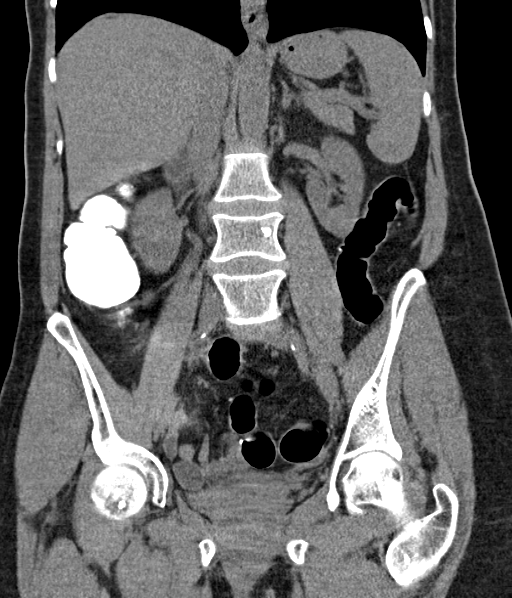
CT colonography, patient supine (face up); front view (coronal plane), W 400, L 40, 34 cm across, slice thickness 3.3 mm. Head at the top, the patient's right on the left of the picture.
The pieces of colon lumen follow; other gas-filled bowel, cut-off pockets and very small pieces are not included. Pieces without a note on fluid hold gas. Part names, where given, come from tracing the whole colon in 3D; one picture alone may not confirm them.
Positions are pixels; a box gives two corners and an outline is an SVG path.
The open lumen of the colon shows in 6 places.
Ascending colon, on the patient's right, at x1=64 y1=196 x2=138 y2=307: 4.4 cm wide, filled with fluid, contrast-tagged, about 760 HU. Sigmoid colon, near the midline, at x1=210 y1=340 x2=237 y2=377: 1.8 cm wide. Sigmoid colon, near the midline, at x1=231 y1=400 x2=252 y2=432: 1.3 cm wide. Sigmoid colon, near the midline, at x1=243 y1=440 x2=273 y2=466: 1.7 cm wide. Sigmoid colon, near the midline, at x1=281 y1=431 x2=319 y2=460: 1.8 cm wide. Sigmoid colon near the descending colon, on the patient's left, at outline M393 180L402 182L405 192L394 199V213L384 222L383 236L372 244L373 249L368 254L351 255L365 264L363 276L369 286V294L376 297L380 304L376 314L369 320H362L345 303L338 279L339 260L358 222L368 218L375 192Z: 1.8 cm wide.